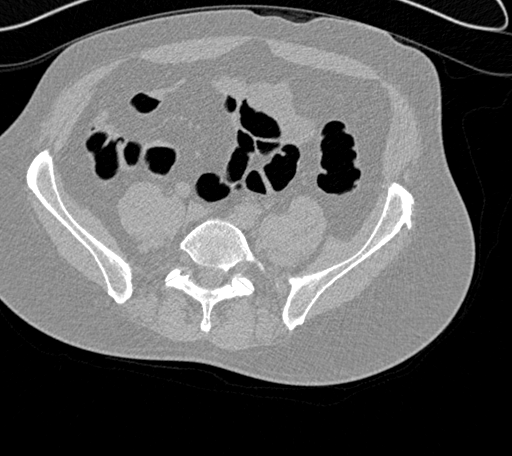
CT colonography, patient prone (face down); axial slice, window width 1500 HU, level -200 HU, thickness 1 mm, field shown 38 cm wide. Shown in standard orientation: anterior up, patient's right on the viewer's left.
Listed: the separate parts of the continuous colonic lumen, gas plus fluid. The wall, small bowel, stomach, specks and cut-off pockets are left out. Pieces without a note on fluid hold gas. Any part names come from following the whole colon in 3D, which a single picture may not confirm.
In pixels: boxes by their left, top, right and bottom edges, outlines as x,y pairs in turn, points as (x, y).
Height: about 3 cm below the iliac crests. Colon lumen: 3 pieces.
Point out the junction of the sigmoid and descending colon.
On the patient's left, (l=317, t=121, r=359, b=192), 2.2 cm wide.
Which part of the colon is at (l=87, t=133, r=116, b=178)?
Cecum, 1.5 cm wide.
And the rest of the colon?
Cecum, on the patient's right, (l=124, t=142, r=139, b=163), 1.0 cm wide.